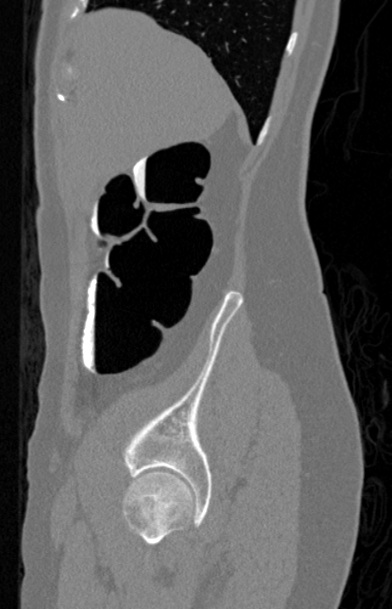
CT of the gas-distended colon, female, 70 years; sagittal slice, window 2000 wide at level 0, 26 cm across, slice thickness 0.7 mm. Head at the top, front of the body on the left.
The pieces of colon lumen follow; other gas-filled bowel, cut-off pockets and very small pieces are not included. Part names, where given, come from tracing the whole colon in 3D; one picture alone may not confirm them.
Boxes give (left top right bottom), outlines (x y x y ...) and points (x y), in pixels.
Patient prone (face down): fluid settles along the front wall.
The plane lies 9 cm right of the midline. The open lumen of the colon shows in 3 places.
Ascending colon near the cecum at outline (185 208 198 208 192 217 206 222 212 240 204 264 196 274 188 276 190 298 183 315 171 326 150 320 150 325 160 332 160 341 153 353 136 364 116 372 88 370 83 364 81 343 89 313 90 281 102 272 120 288 122 282 110 268 113 247 121 246 142 229 156 243 158 238 148 226 151 213): 4.5 cm wide, about 10% fluid, tagged bright, near 1260 HU, up to 12 mm deep, fluid at (81 275 98 372). Transverse colon at (91 175 144 235): 2.6 cm wide, fluid fills about 10%, tagged (890 HU), up to 7 mm deep, fluid at (91 203 100 235). Ascending colon near the right colic (hepatic) flexure at (133 142 209 202): 3.4 cm wide, 10% of it is fluid, tagged (810 HU), up to 11 mm deep, fluid at (133 157 148 200).